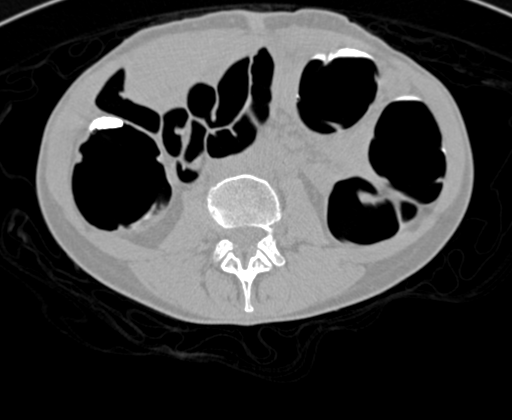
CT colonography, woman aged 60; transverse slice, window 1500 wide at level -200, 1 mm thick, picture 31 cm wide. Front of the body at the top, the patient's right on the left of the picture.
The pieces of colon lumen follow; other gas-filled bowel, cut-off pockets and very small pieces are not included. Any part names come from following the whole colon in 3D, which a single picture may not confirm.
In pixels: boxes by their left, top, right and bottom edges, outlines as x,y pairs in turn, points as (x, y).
Position: prone (face down), as the fluid layers on the anterior side.
The slice lies about 4 cm above the top of the iliac crests. The open lumen of the colon shows in 5 places.
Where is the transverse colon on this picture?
On the patient's left, (l=297, t=58, r=376, b=132), 3.6 cm wide, gas, with bright residue at its wall; on the patient's left, (l=369, t=96, r=445, b=202), 4.0 cm wide, under 5% fluid, tagged bright, near 490 HU, up to 4 mm deep, fluid at (l=395, t=96, r=418, b=101).
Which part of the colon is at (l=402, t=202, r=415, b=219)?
Descending colon, 0.8 cm wide, no fluid.
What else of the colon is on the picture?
Ascending colon, on the patient's right, (l=72, t=116, r=170, b=229), 4.9 cm wide, fluid fills about 5%, tagged (1970 HU), up to 9 mm deep, fluid at (l=93, t=116, r=122, b=130).
Descending colon, on the patient's left, (l=328, t=178, r=397, b=243), 2.4 cm wide, gas only.